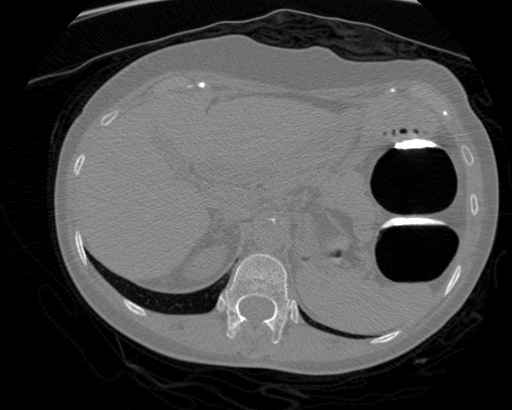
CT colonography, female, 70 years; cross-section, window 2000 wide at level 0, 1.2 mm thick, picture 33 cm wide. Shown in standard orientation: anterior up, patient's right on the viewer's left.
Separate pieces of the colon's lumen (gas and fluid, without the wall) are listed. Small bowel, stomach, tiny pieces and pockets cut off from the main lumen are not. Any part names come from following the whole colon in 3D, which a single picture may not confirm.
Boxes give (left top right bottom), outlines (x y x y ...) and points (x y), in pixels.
The fluid lies against the front wall of the bowel, so the patient is prone (lying on the front).
Height: about 12 cm above the top of the iliac crests. 2 separate pieces of colon lumen.
1. Colon, on the patient's left: (371 139 456 213); 4.7 cm wide; about 10% fluid, contrast-tagged, about 2100 HU, up to 10 mm deep, fluid at (393 139 438 153).
2. Colon, on the patient's left: (376 218 458 281); 4.1 cm wide; 10% of it is fluid, contrast-tagged, about 1180 HU, up to 8 mm deep, fluid at (382 218 446 230).